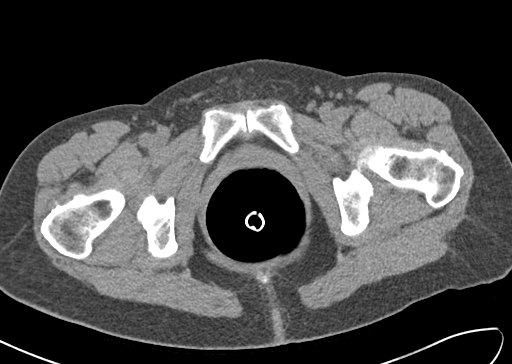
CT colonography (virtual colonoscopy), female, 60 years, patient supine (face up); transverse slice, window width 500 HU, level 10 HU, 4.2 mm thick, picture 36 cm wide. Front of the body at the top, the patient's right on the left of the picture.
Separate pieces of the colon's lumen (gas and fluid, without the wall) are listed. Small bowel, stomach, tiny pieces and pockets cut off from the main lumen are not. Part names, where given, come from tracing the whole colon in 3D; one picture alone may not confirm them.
Pixels: a box is [left, top, right, bottom], an outline [x, y, x, y, ...], a point [x, y].
Level: about 16 cm below the top of the iliac crests. One piece of colon lumen.
1. Rectum, near the midline: [207, 170, 302, 259] (without the non-lumen island at outline [253, 208, 261, 211, 266, 219, 266, 225, 263, 230, 257, 234, 248, 230, 243, 224, 244, 216]); 2.9 cm wide; gas, with bright residue at its wall.